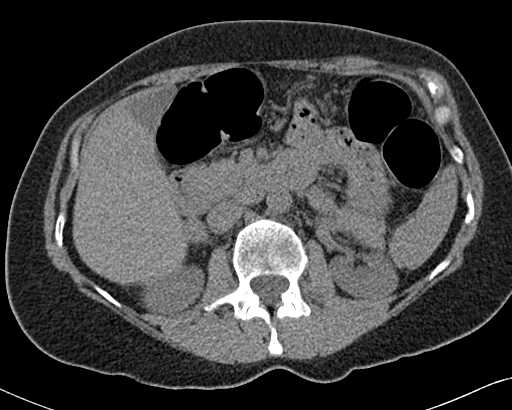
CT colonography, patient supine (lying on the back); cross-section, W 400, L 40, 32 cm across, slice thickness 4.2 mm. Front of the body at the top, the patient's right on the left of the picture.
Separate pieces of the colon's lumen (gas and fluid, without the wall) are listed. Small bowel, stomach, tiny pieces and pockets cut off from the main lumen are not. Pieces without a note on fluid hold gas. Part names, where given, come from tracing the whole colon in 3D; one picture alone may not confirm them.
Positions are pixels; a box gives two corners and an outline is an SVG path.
The slice lies about 8 cm above the iliac crests. Colon lumen: 3 pieces.
Right colic (hepatic) flexure running into the ascending colon, on the patient's right, at outline M235 69L249 72L261 88L262 97L254 110L259 120L256 129L232 139L231 132L218 127L219 141L198 157L176 162L165 156L158 135L165 115L182 90L197 83L199 93L213 100L206 83L214 91L213 77Z: 3.5 cm wide. Transverse colon, on the patient's left, at x1=350 y1=83 x2=409 y2=140: 3.0 cm wide. Descending colon near the left colic (splenic) flexure, on the patient's left, at x1=384 y1=121 x2=438 y2=185: 3.2 cm wide.
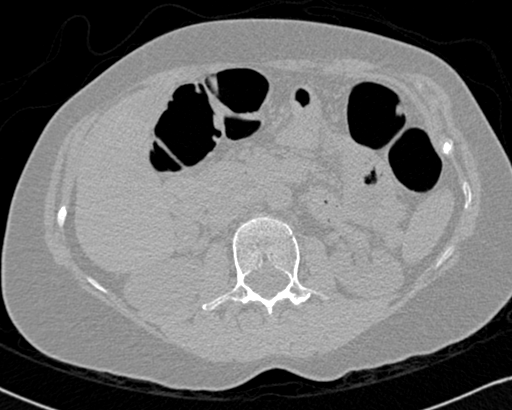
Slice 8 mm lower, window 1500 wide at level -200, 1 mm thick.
Colon lumen: 6 pieces.
Ascending colon near the right colic (hepatic) flexure, on the patient's right, at outline M154 142L180 167L179 169L171 170L168 168L164 170H159L153 165L151 162L150 155L151 151L153 152L155 149Z: 1.1 cm wide. Right colic (hepatic) flexure running into the ascending colon, on the patient's right, at outline M188 84H192L198 94L202 92L199 84L202 86L212 111V126L220 132L219 136H211L213 147L190 165L179 159L155 133L156 125L168 109L169 102L174 99L175 91Z: 3.2 cm wide. Right colic (hepatic) flexure, near the midline, at x1=217 y1=69 x2=267 y2=112: 2.7 cm wide. Right colic (hepatic) flexure, near the midline, at x1=225 y1=118 x2=259 y2=139: 1.2 cm wide. Transverse colon, on the patient's left, at x1=348 y1=82 x2=404 y2=148: 3.0 cm wide. Descending colon, on the patient's left, at x1=389 y1=128 x2=441 y2=190: 2.9 cm wide.
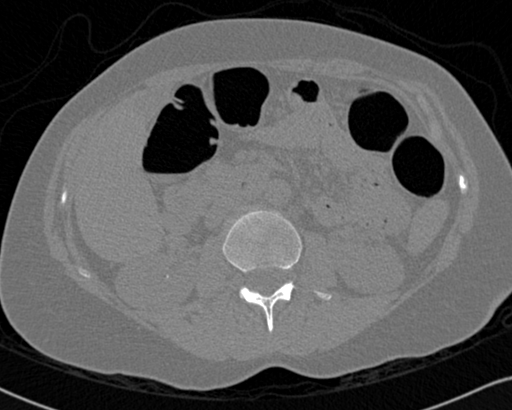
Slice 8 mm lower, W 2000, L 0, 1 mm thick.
4 separate pieces of colon lumen.
Right colic (hepatic) flexure running into the ascending colon, on the patient's right, at outline M185 85L199 89L213 117L208 122L217 131V137L209 136L208 143L216 146L211 156L191 169L178 172L171 180L154 183L144 177V149L162 110L168 104L180 111L184 108L181 104L185 101L175 94Z: 3.6 cm wide, about 5% fluid, untagged (0 HU), up to 9 mm deep, fluid at x1=144 y1=170 x2=177 y2=183. Transverse colon running into the right colic (hepatic) flexure, near the midline, at x1=214 y1=68 x2=268 y2=125: 3.1 cm wide. Transverse colon, on the patient's left, at x1=349 y1=92 x2=407 y2=151: 3.2 cm wide. Descending colon, on the patient's left, at x1=393 y1=137 x2=443 y2=196: 3.0 cm wide.